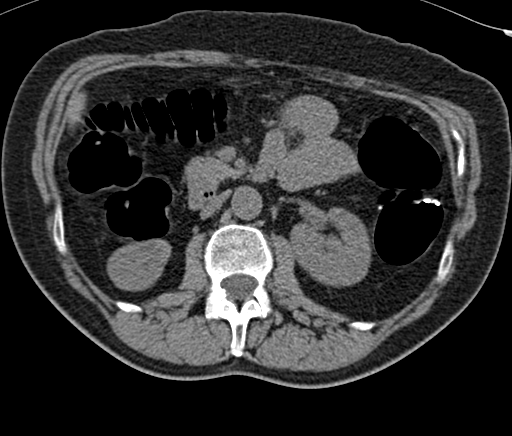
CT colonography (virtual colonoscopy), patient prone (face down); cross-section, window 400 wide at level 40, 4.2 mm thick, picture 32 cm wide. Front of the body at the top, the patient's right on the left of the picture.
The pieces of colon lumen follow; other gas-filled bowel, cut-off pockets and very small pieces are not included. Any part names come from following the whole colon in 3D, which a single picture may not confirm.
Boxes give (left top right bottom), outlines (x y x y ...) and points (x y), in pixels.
Level: about 9 cm above the iliac crests. Colon lumen: 10 pieces.
Transverse colon near the hepatic flexure, on the patient's right, at (70 132 126 191): 2.3 cm wide, filled with gas. Transverse colon, on the patient's right, at (93 107 109 127): 0.8 cm wide, gas-filled, no fluid. Ascending colon near the hepatic flexure, on the patient's right, at outline (149 179 161 181 169 191 168 201 155 201 167 222 165 231 158 233 147 228 138 233 139 236 144 237 142 238 116 231 110 224 109 211 118 208 126 216 130 212 132 203 131 193): 1.9 cm wide, no fluid. Transverse colon, on the patient's right, at (109 105 122 125): 0.7 cm wide, gas-filled, no fluid. Transverse colon running into the hepatic flexure, on the patient's right, at (121 159 139 184): 0.8 cm wide, gas-filled, no fluid. Transverse colon, on the patient's right, at (133 106 145 126): 0.5 cm wide, gas only. Transverse colon, on the patient's right, at (143 101 163 128): 0.8 cm wide, filled with gas. Transverse colon, on the patient's right, at (168 92 212 140): 1.3 cm wide, gas-filled, no fluid. Transverse colon near the left colic (splenic) flexure, on the patient's left, at (360 118 437 187): 3.4 cm wide, gas-filled, no fluid. Descending colon, on the patient's left, at (376 203 441 263): 3.1 cm wide, gas-filled; some tagged residue lies along the wall.